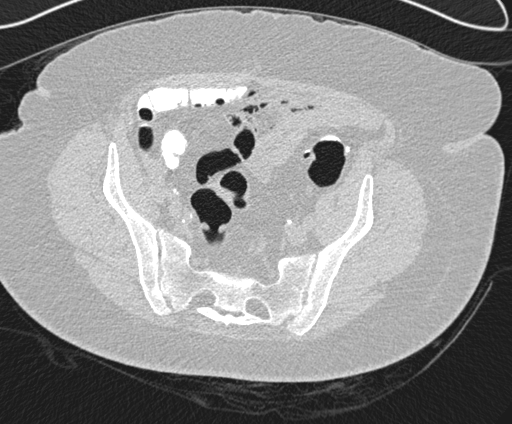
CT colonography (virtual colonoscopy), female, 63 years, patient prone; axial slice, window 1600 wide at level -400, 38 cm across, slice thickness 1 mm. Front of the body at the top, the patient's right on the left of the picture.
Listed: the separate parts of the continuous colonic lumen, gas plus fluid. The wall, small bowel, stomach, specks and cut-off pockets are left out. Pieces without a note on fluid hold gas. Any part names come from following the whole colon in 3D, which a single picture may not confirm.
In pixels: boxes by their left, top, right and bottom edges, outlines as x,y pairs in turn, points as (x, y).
Level: about 6 cm below the iliac crests. 4 separate pieces of colon lumen.
1. Cecum, on the patient's right: (l=139, t=127, r=151, b=147); 0.9 cm wide.
2. Sigmoid colon near the rectum, on the patient's right: outline (203,189,212,191,230,210,230,217,226,222,222,222,217,227,217,234,212,240,209,239,205,233,207,231,208,233,211,230,210,226,205,220,201,221,197,210,191,201,193,194,198,190); 2.0 cm wide.
3. Sigmoid colon, near the midline: outline (234,171,242,176,246,185,244,192,239,197,239,194,235,190,223,186,220,182,226,174); 1.4 cm wide.
4. Sigmoid colon, on the patient's left: (l=308, t=135, r=344, b=186); 2.1 cm wide; fluid fills about 5%, tagged (720 HU), up to 6 mm deep, fluid at (l=321, t=135, r=339, b=142).